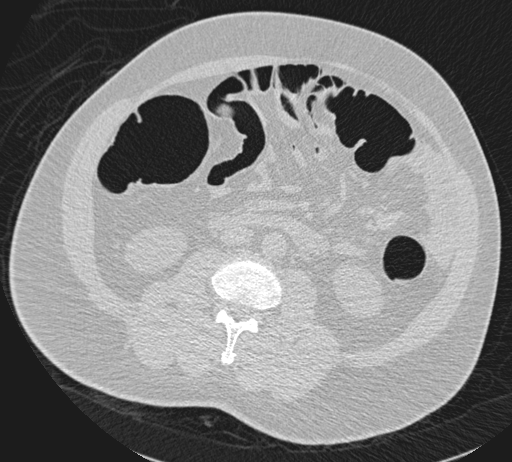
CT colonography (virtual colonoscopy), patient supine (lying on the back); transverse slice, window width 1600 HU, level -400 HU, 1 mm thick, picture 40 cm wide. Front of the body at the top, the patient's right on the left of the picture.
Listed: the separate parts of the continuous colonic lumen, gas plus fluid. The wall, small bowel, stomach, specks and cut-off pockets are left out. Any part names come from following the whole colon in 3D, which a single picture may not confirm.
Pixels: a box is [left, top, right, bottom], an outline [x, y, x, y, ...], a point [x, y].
Height: about 6 cm above the iliac crests. 3 separate pieces of colon lumen.
1. Ascending colon near the cecum, on the patient's right: [98, 96, 207, 192]; 5.5 cm wide; no fluid.
2. Transverse colon, on the patient's left: outline [346, 87, 353, 90, 353, 97, 361, 90, 365, 97, 375, 95, 395, 109, 411, 130, 408, 139, 414, 140, 412, 148, 403, 154, 390, 155, 378, 170, 360, 167, 355, 152, 367, 140, 361, 137, 352, 146, 346, 146, 336, 131, 336, 114, 327, 107, 328, 98, 336, 97]; 3.4 cm wide; gas-filled, no fluid.
3. Descending colon, on the patient's left: [384, 236, 424, 278]; 3.1 cm wide; filled with gas.
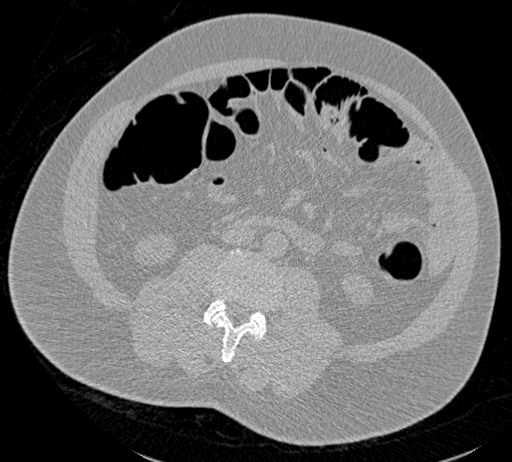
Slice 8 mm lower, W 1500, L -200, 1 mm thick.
The open lumen of the colon shows in 4 places.
1. Stretch from the ascending colon to the cecum, on the patient's right: [104, 92, 207, 189]; 5.4 cm wide; no fluid.
2. Cecum, near the midline: [207, 122, 234, 159]; 2.1 cm wide; gas only.
3. Transverse colon, on the patient's left: outline [366, 98, 372, 98, 390, 109, 400, 120, 400, 128, 405, 128, 408, 134, 402, 145, 378, 144, 376, 158, 373, 160, 366, 160, 359, 154, 360, 148, 369, 138, 365, 136, 357, 140, 357, 135, 350, 133, 352, 125, 350, 109, 355, 103, 354, 110, 357, 112]; 2.8 cm wide; filled with gas.
4. Descending colon, on the patient's left: [379, 242, 420, 278]; 2.4 cm wide; gas-filled, no fluid.
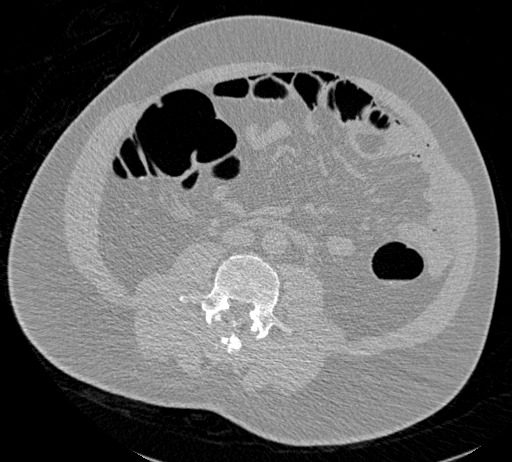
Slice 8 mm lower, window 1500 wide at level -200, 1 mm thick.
6 separate pieces of colon lumen.
1. Ascending colon near the right colic (hepatic) flexure, on the patient's right: [113, 158, 125, 177]; 0.6 cm wide; gas-filled, no fluid.
2. Ascending colon, on the patient's right: outline [127, 139, 129, 139, 135, 146, 136, 145, 135, 150, 138, 159, 143, 166, 145, 174, 137, 176, 134, 175, 125, 162, 121, 154, 121, 148]; 1.2 cm wide; no fluid.
3. Cecum near the ascending colon, on the patient's right: [136, 89, 235, 175]; 4.5 cm wide; gas only.
4. Cecum, near the midline: [214, 157, 238, 178]; 1.4 cm wide; gas-filled, no fluid.
5. Transverse colon, on the patient's left: [370, 111, 387, 127]; 0.6 cm wide; gas-filled, no fluid.
6. Descending colon, on the patient's left: [372, 242, 422, 278]; 2.8 cm wide; gas-filled, no fluid.